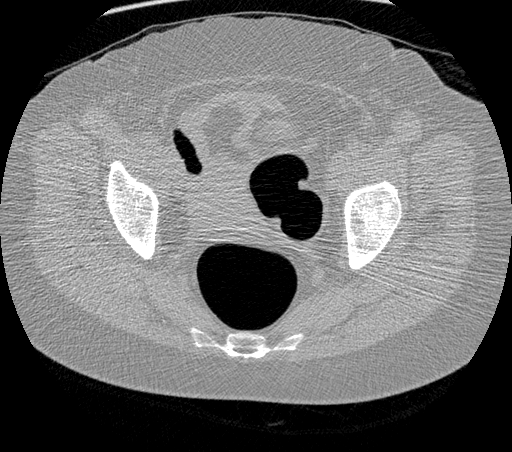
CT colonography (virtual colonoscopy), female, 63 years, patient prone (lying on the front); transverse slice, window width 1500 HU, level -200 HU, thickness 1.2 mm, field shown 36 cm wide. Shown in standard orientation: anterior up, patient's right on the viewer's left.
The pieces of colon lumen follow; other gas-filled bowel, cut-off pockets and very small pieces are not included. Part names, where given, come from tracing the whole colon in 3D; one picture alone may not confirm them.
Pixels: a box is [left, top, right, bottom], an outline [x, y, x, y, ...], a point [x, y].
The slice lies about 10 cm below the top of the iliac crests. The open lumen of the colon shows in 2 places.
| Part | Side | Place | Width | Content |
| --- | --- | --- | --- | --- |
| upper rectum or lowest sigmoid colon | near the midline | [197, 244, 296, 329] | 5.7 cm | gas-filled, no fluid |
| sigmoid colon | near the midline | outline [283, 155, 292, 155, 304, 164, 307, 173, 305, 178, 294, 182, 297, 189, 312, 192, 321, 203, 319, 226, 310, 237, 303, 239, 285, 233, 278, 214, 265, 215, 250, 188, 251, 175, 257, 166] | 3.1 cm | gas, with bright residue at its wall |
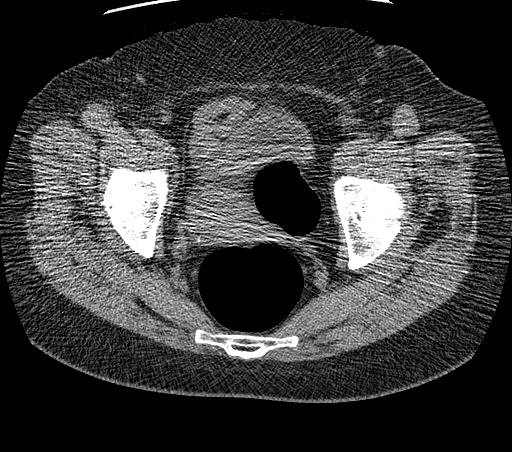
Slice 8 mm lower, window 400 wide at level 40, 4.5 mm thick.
Colon lumen: 2 pieces.
| Part | Side | Place | Width | Content |
| --- | --- | --- | --- | --- |
| upper rectum or lowest sigmoid colon | across the midline | [199, 247, 301, 330] | 5.4 cm | filled with gas |
| sigmoid colon | near the midline | [255, 164, 319, 233] | 3.7 cm | gas-filled, no fluid |
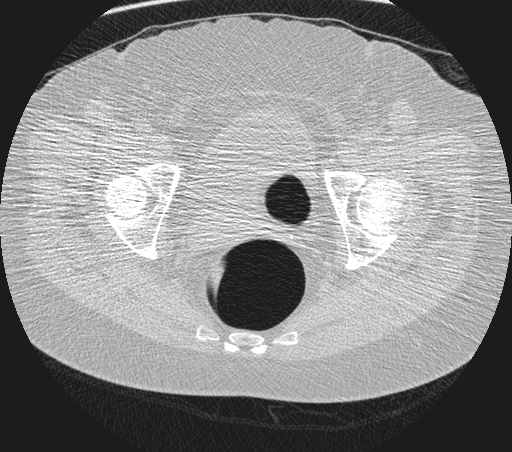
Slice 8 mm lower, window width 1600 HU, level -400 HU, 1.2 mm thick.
Colon lumen: 2 pieces.
| Part | Side | Place | Width | Content |
| --- | --- | --- | --- | --- |
| rectum | near the midline | [213, 240, 304, 329] | 5.6 cm | gas-filled, no fluid |
| sigmoid colon | near the midline | [266, 176, 310, 223] | 2.7 cm | gas, with bright residue at its wall |